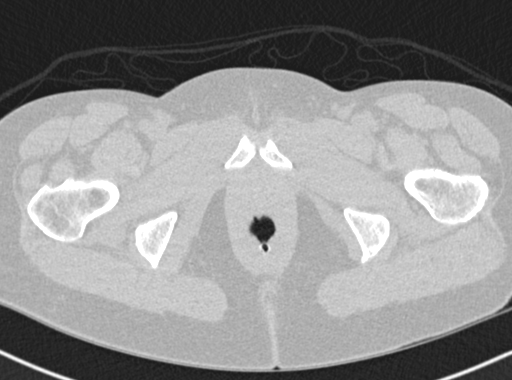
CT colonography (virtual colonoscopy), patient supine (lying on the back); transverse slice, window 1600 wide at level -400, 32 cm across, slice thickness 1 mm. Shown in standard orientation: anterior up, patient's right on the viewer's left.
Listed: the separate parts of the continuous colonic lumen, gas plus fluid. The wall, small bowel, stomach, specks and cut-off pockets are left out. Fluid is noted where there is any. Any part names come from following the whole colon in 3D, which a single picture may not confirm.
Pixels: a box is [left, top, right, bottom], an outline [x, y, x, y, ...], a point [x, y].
Height: about 16 cm below the iliac crests. Colon lumen: one piece.
Rectum, near the midline, at [252, 218, 273, 240]: 1.1 cm wide.